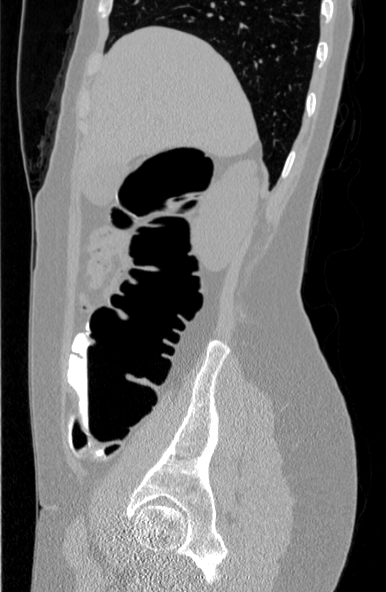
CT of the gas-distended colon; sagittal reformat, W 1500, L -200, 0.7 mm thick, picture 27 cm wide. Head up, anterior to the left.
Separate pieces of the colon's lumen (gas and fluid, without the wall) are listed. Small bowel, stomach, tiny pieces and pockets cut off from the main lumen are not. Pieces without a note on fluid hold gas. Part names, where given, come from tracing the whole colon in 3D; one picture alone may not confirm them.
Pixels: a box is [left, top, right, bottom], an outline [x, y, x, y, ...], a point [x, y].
The fluid lies against the front wall of the bowel, so the patient is prone.
The plane lies 7 cm right of the midline. 3 separate pieces of colon lumen.
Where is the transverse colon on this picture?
[111, 208, 131, 228], 1.1 cm wide.
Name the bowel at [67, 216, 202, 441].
Stretch from the ascending colon to the cecum, 4.2 cm wide, fluid fills about 10%, tagged bright, near 860 HU, fluid at [67, 323, 96, 427].
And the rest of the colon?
Hepatic flexure, outline [180, 148, 199, 150, 211, 160, 208, 185, 202, 190, 168, 197, 160, 209, 142, 215, 127, 209, 119, 198, 127, 176, 159, 153], 3.2 cm wide.